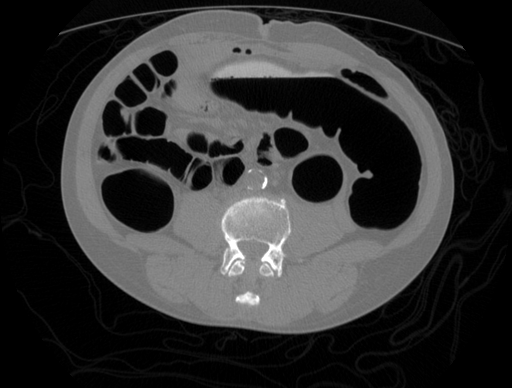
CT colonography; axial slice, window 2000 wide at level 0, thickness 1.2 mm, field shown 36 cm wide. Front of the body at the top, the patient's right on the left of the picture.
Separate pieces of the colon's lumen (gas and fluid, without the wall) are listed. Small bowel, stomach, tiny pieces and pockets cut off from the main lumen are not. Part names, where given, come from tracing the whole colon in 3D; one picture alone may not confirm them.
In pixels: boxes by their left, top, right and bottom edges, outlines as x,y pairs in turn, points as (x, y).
The fluid lies against the front wall of the bowel, so the patient is prone (lying on the front).
Height: about 3 cm above the top of the iliac crests. The open lumen of the colon shows in 3 places.
Colonic loop, on the patient's right, at (l=102, t=170, r=172, b=231): 3.7 cm wide, gas only. Colonic loop, on the patient's left, at outline (249,60,275,64,292,72,329,73,382,105,403,123,420,161,416,199,404,220,384,228,361,225,353,219,349,203,353,185,360,178,370,179,374,175,368,168,361,172,345,153,339,141,339,126,333,135,328,135,320,124,313,126,293,118,291,109,284,116,274,109,249,109,215,91,212,76,216,70): 4.3 cm wide, 10% of it is fluid, contrast-tagged, about 280 HU, up to 15 mm deep, fluid at (l=212, t=60, r=332, b=81). Colonic loop, on the patient's left, at (l=293, t=156, r=341, b=201): 3.1 cm wide, gas only.